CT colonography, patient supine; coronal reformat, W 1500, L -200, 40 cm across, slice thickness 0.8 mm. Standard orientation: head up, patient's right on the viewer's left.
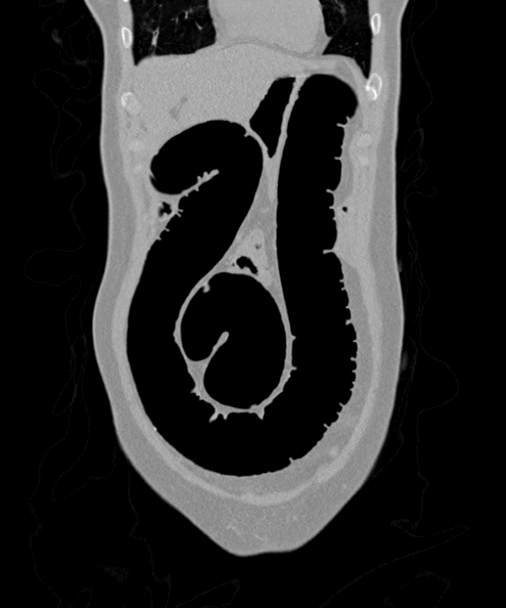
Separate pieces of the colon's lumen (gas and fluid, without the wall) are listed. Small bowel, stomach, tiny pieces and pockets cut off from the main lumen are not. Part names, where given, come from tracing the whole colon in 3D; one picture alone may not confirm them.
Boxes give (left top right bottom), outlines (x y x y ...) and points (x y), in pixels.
2 separate pieces of colon lumen.
1. Transverse colon, across the midline: outline (314 75 341 81 356 100 345 123 335 124 343 131 340 154 333 157 340 174 336 186 325 189 332 196 328 208 335 240 322 250 340 264 338 282 349 311 344 323 355 333 355 356 349 357 354 380 346 402 338 402 337 418 322 424 322 436 301 457 289 457 273 471 221 473 186 457 158 431 127 352 130 308 149 251 170 230 170 220 181 216 180 200 220 172 205 170 188 187 166 192 152 182 151 165 167 141 209 121 239 125 260 148 261 170 249 208 227 249 180 305 172 336 194 383 189 392 213 407 209 423 232 412 262 420 265 407 297 369 277 252 278 181 293 107); 4.7 cm wide; filled with gas.
2. Cecum near the ascending colon, near the midline: (181 272 285 407); 5.3 cm wide; gas only.